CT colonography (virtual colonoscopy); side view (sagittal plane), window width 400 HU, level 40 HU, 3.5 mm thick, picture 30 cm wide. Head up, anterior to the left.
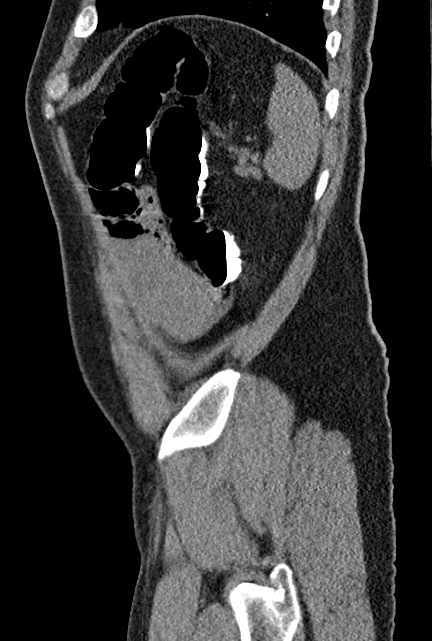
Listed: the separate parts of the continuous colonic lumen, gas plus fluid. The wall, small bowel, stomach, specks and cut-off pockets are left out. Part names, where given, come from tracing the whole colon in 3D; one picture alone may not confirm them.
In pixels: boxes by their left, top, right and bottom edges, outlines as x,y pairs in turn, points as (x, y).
Position: supine (lying on the back), as the fluid layers on the back side.
The plane lies 11 cm left of the midline. Colon lumen: 2 pieces.
Splenic flexure running into the transverse colon at outline (169,30,180,33,202,55,206,70,203,84,194,92,181,90,179,76,189,58,184,54,173,62,168,88,156,90,159,103,143,128,145,149,134,161,139,165,138,172,111,187,96,187,89,179,92,145,101,124,111,119,105,109,107,102,120,84,129,83,123,70,138,49): 3.4 cm wide, a little fluid, contrast-tagged, about 560 HU, up to 4 mm deep, fluid at (l=134, t=162, r=139, b=172). Descending colon at outline (174,108,193,113,199,137,205,143,207,173,199,195,191,197,197,215,189,222,200,224,205,235,227,232,238,250,239,271,227,283,214,284,215,277,205,271,200,260,181,248,175,233,177,219,167,210,161,195,160,177,151,161,152,148,165,116): 3.6 cm wide, 15% of it is fluid, contrast-tagged, about 1230 HU, up to 12 mm deep, fluid at (l=195, t=138, r=207, b=195) and (l=222, t=231, r=239, b=283).